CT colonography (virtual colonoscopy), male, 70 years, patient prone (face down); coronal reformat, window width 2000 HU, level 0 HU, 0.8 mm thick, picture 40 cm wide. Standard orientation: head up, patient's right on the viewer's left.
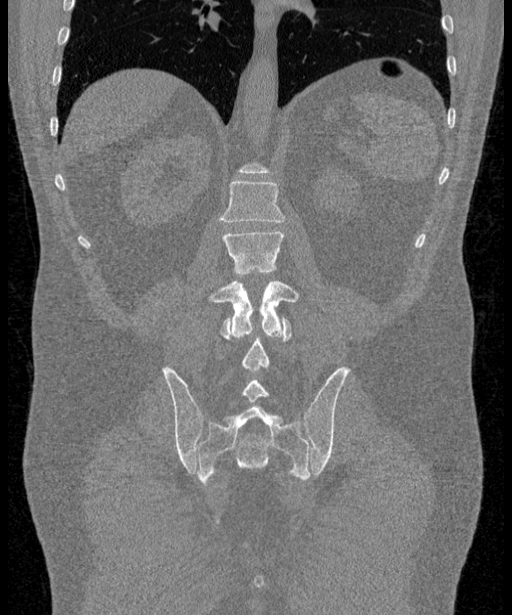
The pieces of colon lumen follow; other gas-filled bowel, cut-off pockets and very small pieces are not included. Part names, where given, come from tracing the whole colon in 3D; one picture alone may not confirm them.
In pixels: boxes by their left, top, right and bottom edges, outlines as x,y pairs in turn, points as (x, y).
The open lumen of the colon shows in one place.
1. Descending colon, on the patient's left: (l=382, t=61, r=399, b=75); 1.0 cm wide; filled with gas.